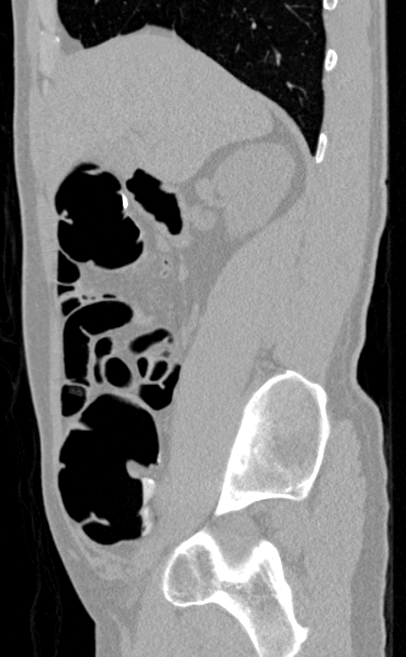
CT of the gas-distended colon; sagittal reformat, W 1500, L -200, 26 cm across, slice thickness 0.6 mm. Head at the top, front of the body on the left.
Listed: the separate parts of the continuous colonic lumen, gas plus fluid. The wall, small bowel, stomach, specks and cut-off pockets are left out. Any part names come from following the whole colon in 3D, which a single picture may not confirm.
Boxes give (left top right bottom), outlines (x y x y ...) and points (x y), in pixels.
Patient supine: fluid settles along the back wall.
The plane lies 5 cm right of the midline. 2 separate pieces of colon lumen.
Ascending colon near the right colic (hepatic) flexure at (56 165 141 268): 3.5 cm wide, a little fluid, contrast-tagged, about 1160 HU, up to 5 mm deep, fluid at (120 195 127 209). Cecum near the ascending colon at (59 395 160 544): 4.1 cm wide, about 5% fluid, tagged (290 HU), up to 10 mm deep, fluid at (139 478 154 512) and (140 521 148 537).